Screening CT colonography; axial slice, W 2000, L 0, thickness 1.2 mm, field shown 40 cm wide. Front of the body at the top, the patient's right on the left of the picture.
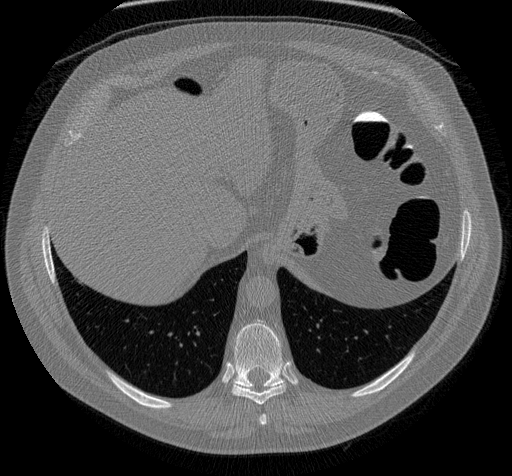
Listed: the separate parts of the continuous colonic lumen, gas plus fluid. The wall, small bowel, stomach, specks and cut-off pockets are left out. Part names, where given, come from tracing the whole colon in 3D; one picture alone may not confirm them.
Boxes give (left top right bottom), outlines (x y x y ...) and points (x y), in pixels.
Patient prone (lying on the front): fluid settles along the front wall.
The slice lies about 21 cm above the top of the iliac crests. The open lumen of the colon shows in 5 places.
Transverse colon, on the patient's right, at outline (179 79 190 79 195 82 201 90 198 93 193 94 189 91 181 89 175 84 175 82): 0.9 cm wide, gas-filled, no fluid. Transverse colon near the left colic (splenic) flexure, on the patient's left, at (352 112 389 159): 2.8 cm wide, about 20% fluid, tagged (1020 HU), up to 9 mm deep, fluid at (355 112 386 123). Descending colon, on the patient's left, at (380 196 438 280): 3.3 cm wide, gas-filled, no fluid. Left colic (splenic) flexure, on the patient's left, at outline (400 135 404 137 404 143 402 144 400 149 409 149 411 154 398 167 394 168 390 164 392 161 391 156 386 160 384 159 385 155 389 151 395 149 398 140 401 138): 1.1 cm wide, gas-filled; some tagged residue lies along the wall. Left colic (splenic) flexure, on the patient's left, at (401 163 424 184): 1.5 cm wide, gas only.